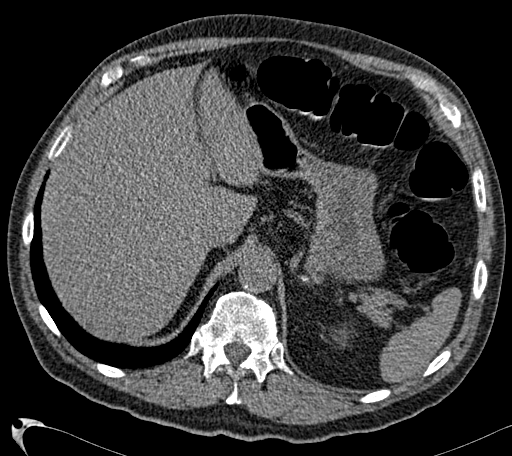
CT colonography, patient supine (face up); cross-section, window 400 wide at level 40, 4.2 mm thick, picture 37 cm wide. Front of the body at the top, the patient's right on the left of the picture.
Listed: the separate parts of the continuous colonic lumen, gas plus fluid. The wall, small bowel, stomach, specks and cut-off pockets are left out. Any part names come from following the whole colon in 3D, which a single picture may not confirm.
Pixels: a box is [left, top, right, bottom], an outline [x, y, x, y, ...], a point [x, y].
The slice lies about 14 cm above the top of the iliac crests. 6 separate pieces of colon lumen.
Transverse colon, on the patient's left, at [258, 58, 330, 114]: 3.2 cm wide, no fluid. Transverse colon, on the patient's left, at outline [348, 86, 351, 98, 355, 95, 357, 86, 364, 86, 373, 92, 367, 100, 369, 105, 373, 104, 378, 96, 385, 96, 390, 104, 401, 108, 401, 116, 388, 142, 380, 144, 361, 141, 359, 133, 353, 128, 344, 133, 342, 119, 338, 128, 333, 126, 332, 116, 340, 102, 342, 91]: 2.8 cm wide, gas-filled, no fluid. Left colic (splenic) flexure, on the patient's left, at [393, 205, 405, 213]: 0.6 cm wide, gas-filled, no fluid. Descending colon running into the left colic (splenic) flexure, on the patient's left, at [393, 212, 452, 270]: 2.7 cm wide, filled with gas. Transverse colon, on the patient's left, at [396, 114, 427, 147]: 1.8 cm wide, no fluid. Left colic (splenic) flexure, on the patient's left, at [410, 143, 466, 196]: 3.0 cm wide, gas-filled, no fluid.